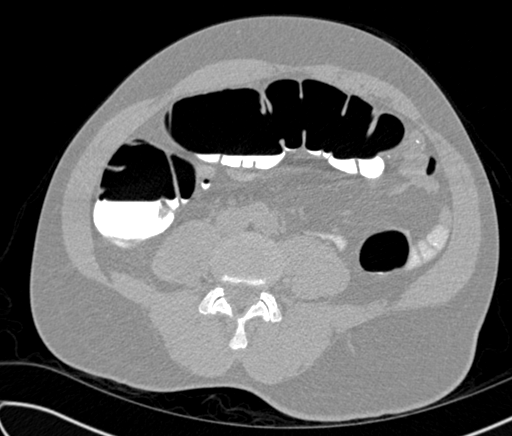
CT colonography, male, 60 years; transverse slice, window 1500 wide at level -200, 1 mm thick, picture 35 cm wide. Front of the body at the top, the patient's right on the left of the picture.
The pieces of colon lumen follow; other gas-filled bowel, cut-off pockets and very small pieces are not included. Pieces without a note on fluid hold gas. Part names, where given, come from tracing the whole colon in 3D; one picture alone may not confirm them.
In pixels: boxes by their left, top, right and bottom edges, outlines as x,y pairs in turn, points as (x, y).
Position: supine (face up), as the fluid layers on the posterior side.
The slice lies at the iliac crests. Colon lumen: 3 pieces.
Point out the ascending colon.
On the patient's right, (l=98, t=144, r=194, b=247), 4.1 cm wide, about 40% fluid, contrast-tagged, about 950 HU, up to 35 mm deep, fluid at (l=98, t=197, r=186, b=247).
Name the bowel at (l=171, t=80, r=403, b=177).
Transverse colon, 4.8 cm wide, about 15% fluid, tagged bright, near 930 HU, up to 12 mm deep, fluid at (l=309, t=149, r=379, b=177) and (l=197, t=151, r=285, b=168).
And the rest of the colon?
Descending colon near the sigmoid colon, on the patient's left, (l=360, t=231, r=408, b=270), 2.6 cm wide.